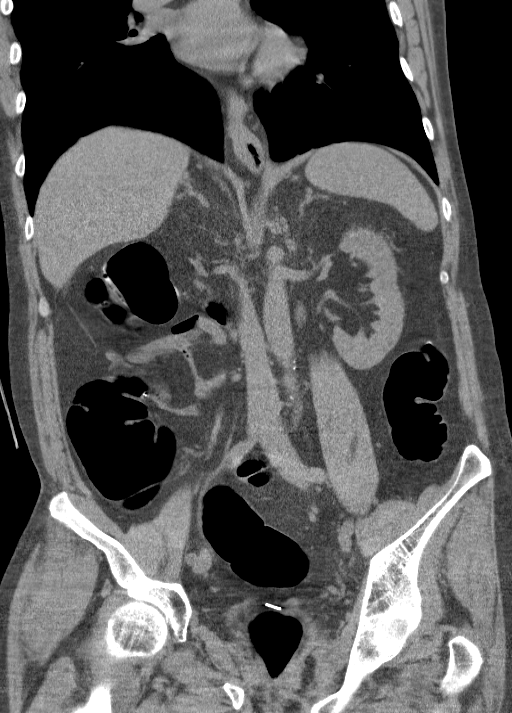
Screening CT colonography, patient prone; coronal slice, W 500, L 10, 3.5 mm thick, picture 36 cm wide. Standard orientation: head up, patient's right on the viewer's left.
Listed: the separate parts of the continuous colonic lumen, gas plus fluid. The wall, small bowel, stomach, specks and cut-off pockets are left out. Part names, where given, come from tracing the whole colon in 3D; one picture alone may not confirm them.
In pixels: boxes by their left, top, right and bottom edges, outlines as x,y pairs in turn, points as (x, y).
7 separate pieces of colon lumen.
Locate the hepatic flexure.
On the patient's right, (l=89, t=280, r=103, b=297), 1.0 cm wide, gas-filled, no fluid; on the patient's right, (l=110, t=244, r=176, b=322), 3.6 cm wide, gas-filled, no fluid.
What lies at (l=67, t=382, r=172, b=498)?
Ascending colon near the cecum, 4.6 cm wide, gas-filled, no fluid.
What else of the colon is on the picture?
Upper cecum or lowest ascending colon, on the patient's right, (l=129, t=491, r=153, b=505), 0.6 cm wide, gas-filled, no fluid.
Sigmoid colon, across the midline, outline (221,487,241,499,261,526,294,543,306,563,299,580,292,584,251,581,218,553,206,535,204,523,208,494), 3.9 cm wide, gas only.
Rectum, near the midline, (l=251, t=616, r=299, b=673), 2.9 cm wide, filled with gas.
Descending colon near the sigmoid colon, on the patient's left, (l=385, t=353, r=446, b=459), 3.1 cm wide, no fluid.